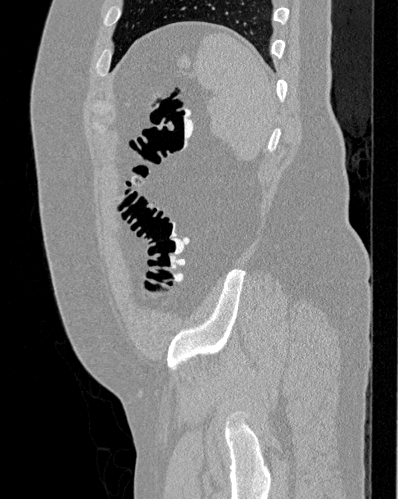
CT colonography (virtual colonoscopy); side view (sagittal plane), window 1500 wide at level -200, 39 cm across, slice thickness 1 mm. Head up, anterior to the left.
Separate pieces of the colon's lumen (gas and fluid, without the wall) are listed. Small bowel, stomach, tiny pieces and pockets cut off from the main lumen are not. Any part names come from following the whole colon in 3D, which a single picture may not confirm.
Positions are pixels; a box gives two corners and an outline is an SVG path.
Position: supine (face up), as the fluid layers on the posterior side.
The plane lies 11 cm left of the midline. 5 separate pieces of colon lumen.
1. Descending colon: outline M134 192L136 196L130 206L143 197L146 208L156 209L153 218L162 211L159 217H166L168 223L176 225V237L189 240L182 251L167 253L176 261H183H175L173 266L148 264L161 255L157 251L148 253L157 243L150 242L153 238L145 237V232L137 235L140 225L131 228L138 220L136 217L128 222L131 217L128 214L123 219L122 213L128 205L119 210Z; 2.3 cm wide; about 15% fluid, tagged bright, near 480 HU, fluid at x1=172 y1=224 x2=176 y2=228, x1=169 y1=231 x2=189 y2=252 and x1=169 y1=256 x2=183 y2=266.
2. Descending colon near the splenic flexure: outline M174 92L177 93L171 99H177L182 103L175 110L190 112L188 119L192 122V131L187 138L186 146L172 152L166 149L165 156L157 150L155 152L160 161L156 163L144 158L130 146V142L132 140L141 151L142 146L137 139L141 138L146 144L148 142L142 133L144 129L155 127L160 131L164 126L169 131L174 130L175 125L171 119L164 122L165 116L158 124L150 119L151 113L160 106L161 101L169 98Z; 2.0 cm wide; 10% of it is fluid, contrast-tagged, about 500 HU, up to 10 mm deep, fluid at x1=183 y1=110 x2=192 y2=138.
3. Descending colon: x1=133 y1=166 x2=147 y2=177; 0.9 cm wide; gas only.
4. Sigmoid-descending junction: x1=145 y1=281 x2=159 y2=290; 0.7 cm wide; filled with gas.
5. Sigmoid-descending junction: outline M159 270L167 271L169 274H171V277L162 278L161 281L147 277L148 271L154 274H158Z; 0.8 cm wide; gas-filled, no fluid.